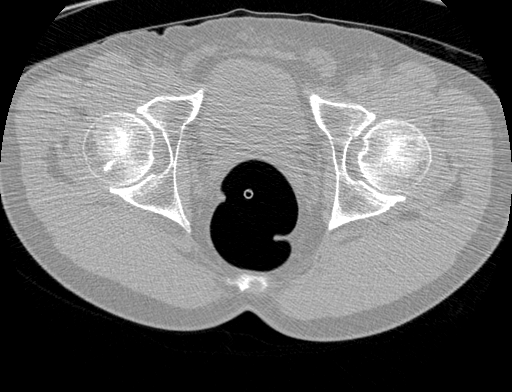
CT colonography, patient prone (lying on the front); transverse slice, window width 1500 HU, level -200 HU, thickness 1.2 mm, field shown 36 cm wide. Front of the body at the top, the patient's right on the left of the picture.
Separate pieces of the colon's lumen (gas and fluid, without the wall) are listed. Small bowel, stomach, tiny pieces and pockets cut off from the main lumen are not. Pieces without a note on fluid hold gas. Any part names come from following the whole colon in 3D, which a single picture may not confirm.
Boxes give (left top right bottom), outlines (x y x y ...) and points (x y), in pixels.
Level: about 15 cm below the iliac crests. One piece of colon lumen.
Rectum, near the midline, at (211 160 297 270): 4.8 cm wide.